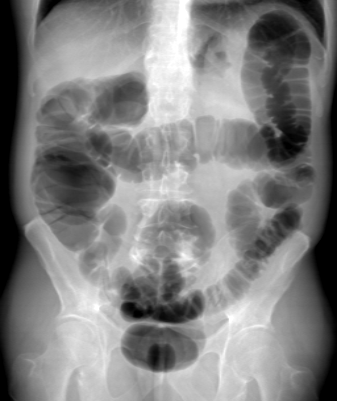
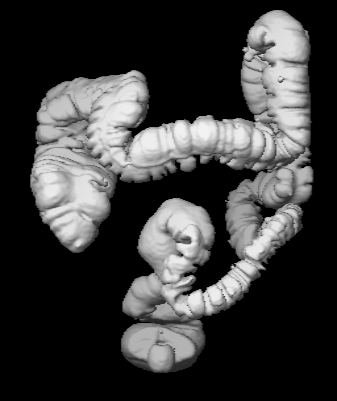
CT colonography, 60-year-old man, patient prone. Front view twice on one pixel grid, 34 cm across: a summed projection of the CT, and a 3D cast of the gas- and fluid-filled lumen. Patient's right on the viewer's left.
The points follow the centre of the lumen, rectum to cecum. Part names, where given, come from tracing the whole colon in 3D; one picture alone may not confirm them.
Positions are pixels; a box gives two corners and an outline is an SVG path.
Rectum: (x=157, y=362), (x=177, y=341), (x=170, y=311), (x=152, y=310).
Upper rectum or lowest sigmoid colon: (x=152, y=310), (x=147, y=293), (x=171, y=277).
Sigmoid colon: (x=171, y=277), (x=158, y=242), (x=178, y=214), (x=200, y=236), (x=181, y=265), (x=173, y=294), (x=200, y=308), (x=233, y=290), (x=255, y=260), (x=276, y=235), (x=292, y=217), (x=285, y=227).
Sigmoid-descending junction: (x=285, y=227), (x=259, y=249), (x=245, y=224), (x=240, y=208).
Descending colon: (x=240, y=208), (x=267, y=188), (x=293, y=197), (x=291, y=168), (x=282, y=136), (x=268, y=102), (x=263, y=66), (x=271, y=48).
Splenic flexure: (x=271, y=48), (x=276, y=25), (x=290, y=50), (x=286, y=68).
Transverse colon: (x=286, y=68), (x=290, y=106), (x=291, y=141), (x=257, y=148), (x=223, y=142), (x=184, y=145), (x=148, y=160), (x=116, y=152), (x=111, y=122), (x=128, y=97), (x=107, y=102).
Hepatic flexure: (x=107, y=102), (x=70, y=103), (x=60, y=116).
Ascending colon: (x=60, y=116), (x=74, y=152), (x=71, y=176).
Cecum-ascending junction: (x=71, y=176), (x=71, y=186).
Cecum: (x=71, y=186), (x=72, y=219).
Length along the centre, lowest rectum to cecum: 168 cm. Gas 2,050 mL, fluid 160 mL. Most fluid lies in the cecum (50 mL). Widest in the ascending colon, 5.1 cm. The splenic flexure is 19 cm and the hepatic flexure 11 cm above the top of the iliac crests.